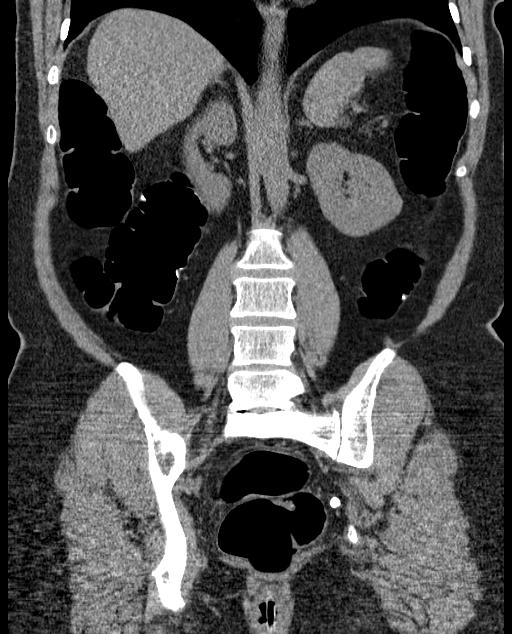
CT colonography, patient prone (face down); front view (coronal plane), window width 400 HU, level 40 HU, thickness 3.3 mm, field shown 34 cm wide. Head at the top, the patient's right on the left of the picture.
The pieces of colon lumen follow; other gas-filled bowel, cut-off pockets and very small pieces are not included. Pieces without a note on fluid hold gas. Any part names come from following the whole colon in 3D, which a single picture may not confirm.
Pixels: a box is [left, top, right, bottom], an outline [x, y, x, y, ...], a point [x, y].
8 separate pieces of colon lumen.
Colonic loop, on the patient's right, at [60, 81, 133, 226]: 3.2 cm wide. Colonic loop, on the patient's right, at outline [88, 261, 95, 263, 99, 267, 100, 272, 83, 288, 80, 284, 76, 273, 76, 269, 78, 265]: 1.3 cm wide. Colonic loop, on the patient's right, at outline [102, 275, 104, 275, 109, 281, 113, 289, 107, 301, 100, 304, 99, 306, 93, 306, 86, 292]: 1.4 cm wide. Colonic loop, on the patient's right, at outline [162, 183, 190, 190, 204, 218, 202, 222, 192, 222, 199, 233, 185, 262, 173, 269, 175, 279, 168, 300, 147, 297, 153, 307, 160, 308, 157, 324, 152, 329, 133, 328, 123, 323, 118, 309, 111, 309, 124, 282, 113, 279, 106, 271, 107, 262, 116, 263, 107, 251, 120, 249, 110, 243, 119, 225, 132, 233, 137, 231, 127, 219, 135, 210, 142, 216, 147, 214, 140, 206, 148, 201, 145, 193]: 3.8 cm wide, gas-filled; some tagged residue lies along the wall. Colonic loop, near the midline, at outline [301, 496, 318, 502, 323, 514, 320, 530, 306, 542, 288, 529, 288, 545, 294, 551, 281, 568, 261, 569, 249, 555, 221, 547, 221, 527, 233, 510, 265, 501, 294, 513, 298, 508, 296, 499]: 3.6 cm wide. Colonic loop, near the midline, at [226, 452, 304, 498]: 2.7 cm wide. Colonic loop, on the patient's left, at [363, 255, 416, 314]: 2.5 cm wide. Colonic loop, on the patient's left, at [395, 33, 466, 192]: 3.5 cm wide.